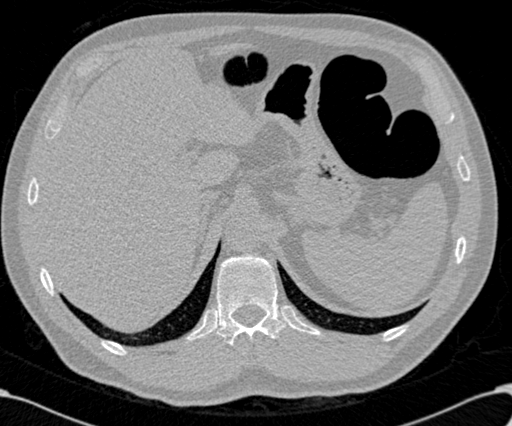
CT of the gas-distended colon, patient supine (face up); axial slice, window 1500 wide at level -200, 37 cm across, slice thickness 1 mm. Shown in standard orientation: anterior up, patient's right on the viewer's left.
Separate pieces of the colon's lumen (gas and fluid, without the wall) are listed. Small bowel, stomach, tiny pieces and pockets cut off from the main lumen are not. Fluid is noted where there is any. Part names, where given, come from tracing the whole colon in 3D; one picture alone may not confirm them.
In pixels: boxes by their left, top, right and bottom edges, outlines as x,y pairs in turn, points as (x, y).
The slice lies about 14 cm above the top of the iliac crests. Colon lumen: 2 pieces.
Transverse colon, near the midline, at (l=224, t=53, r=266, b=85): 1.7 cm wide. Left colic (splenic) flexure running into the transverse colon, on the patient's left, at outline (345,55,372,61,382,68,384,86,364,98,380,96,386,103,391,116,384,131,387,136,396,119,406,111,419,111,431,120,439,145,434,162,424,172,407,177,372,177,355,170,342,158,323,128,318,103,324,70,332,60): 4.1 cm wide.